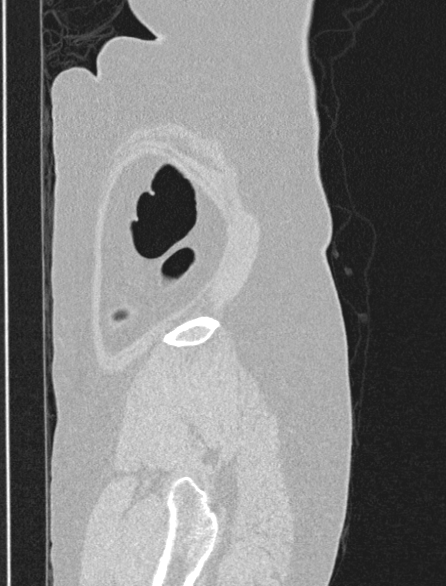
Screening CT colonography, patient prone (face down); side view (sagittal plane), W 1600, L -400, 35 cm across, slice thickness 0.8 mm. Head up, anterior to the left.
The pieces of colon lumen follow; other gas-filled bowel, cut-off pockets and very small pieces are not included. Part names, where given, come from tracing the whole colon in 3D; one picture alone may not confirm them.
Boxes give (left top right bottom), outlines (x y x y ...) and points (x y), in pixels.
The plane lies 15 cm left of the midline. Colon lumen: 2 pieces.
1. Colon: (132 165 195 257); 4.0 cm wide; gas-filled, no fluid.
2. Colon: (162 248 193 277); 1.6 cm wide; filled with gas.